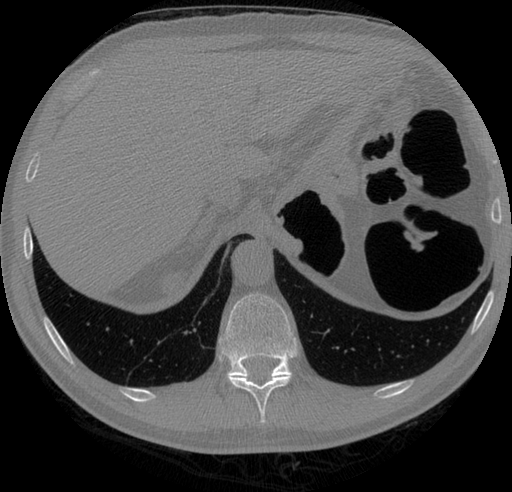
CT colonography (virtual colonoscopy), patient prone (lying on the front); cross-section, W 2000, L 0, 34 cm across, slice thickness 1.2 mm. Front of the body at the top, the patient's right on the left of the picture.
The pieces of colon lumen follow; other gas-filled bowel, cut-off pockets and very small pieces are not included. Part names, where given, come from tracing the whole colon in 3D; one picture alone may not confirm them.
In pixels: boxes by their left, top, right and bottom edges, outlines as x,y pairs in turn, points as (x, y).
Level: about 15 cm above the top of the iliac crests. The open lumen of the colon shows in 2 places.
1. Descending colon running into the splenic flexure, on the patient's left: (l=366, t=206, r=483, b=310); 3.9 cm wide; filled with gas.
2. Splenic flexure running into the transverse colon, on the patient's left: (l=401, t=111, r=469, b=197); 3.6 cm wide; filled with gas.